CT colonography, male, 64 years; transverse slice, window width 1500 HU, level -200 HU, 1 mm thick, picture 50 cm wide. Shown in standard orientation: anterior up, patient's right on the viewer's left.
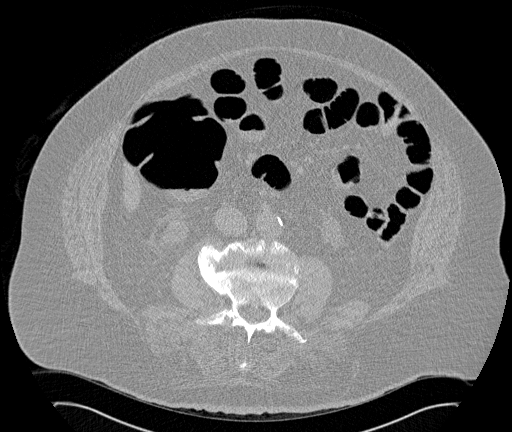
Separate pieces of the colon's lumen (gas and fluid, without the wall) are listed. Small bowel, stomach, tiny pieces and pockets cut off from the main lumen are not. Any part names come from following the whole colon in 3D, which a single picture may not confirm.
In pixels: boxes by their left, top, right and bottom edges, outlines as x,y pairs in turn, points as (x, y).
The fluid lies against the back wall of the bowel, so the patient is supine.
The slice lies about 3 cm above the top of the iliac crests. 2 separate pieces of colon lumen.
1. Colon, on the patient's right: (l=123, t=96, r=226, b=199); 6.0 cm wide; 5% of it is fluid, untagged (40 HU), up to 12 mm deep, fluid at (l=165, t=188, r=208, b=199).
2. Colon, on the patient's left: outline (350,156,357,159,357,167,359,173,357,174,358,175,343,182,340,172,338,170,338,166,341,163,343,164,345,161,347,161,348,157); 1.6 cm wide; gas-filled, no fluid.